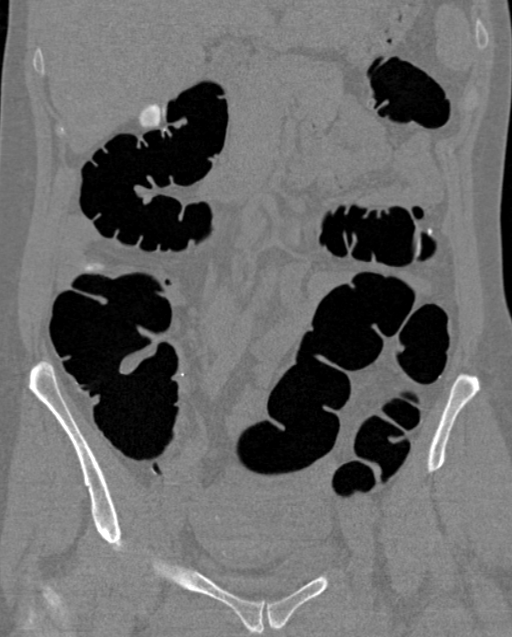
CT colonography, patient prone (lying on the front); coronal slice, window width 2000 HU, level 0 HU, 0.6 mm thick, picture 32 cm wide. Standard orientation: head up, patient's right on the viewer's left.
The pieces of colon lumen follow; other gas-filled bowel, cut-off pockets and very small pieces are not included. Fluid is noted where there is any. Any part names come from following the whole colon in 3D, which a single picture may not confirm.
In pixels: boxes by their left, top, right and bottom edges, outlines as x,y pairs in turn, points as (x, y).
Colon lumen: 11 pieces.
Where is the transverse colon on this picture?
On the patient's right, outline (201,83,218,85,222,93,216,97,226,104,223,143,206,158,210,167,188,185,169,174,169,183,159,186,146,174,150,187,135,183,132,190,144,206,160,195,179,202,178,221,187,206,205,203,208,233,197,241,189,238,180,249,161,249,160,243,144,249,142,234,135,243,122,242,119,228,106,237,94,223,101,212,89,218,81,206,84,165,90,161,96,168,95,153,107,154,105,145,118,135,134,136,136,149,141,142,149,145,143,136,150,131,170,139,168,127,178,130,188,120,167,121,169,102), 3.0 cm wide; on the patient's left, (l=320, t=206, r=414, b=265), 2.7 cm wide; on the patient's left, (l=420, t=234, r=434, b=260), 0.7 cm wide, gas-filled; some tagged residue lies along the wall.
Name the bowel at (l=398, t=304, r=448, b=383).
Sigmoid colon, 2.8 cm wide.
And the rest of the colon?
Cecum near the ascending colon, on the patient's right, (l=50, t=273, r=177, b=459), 4.7 cm wide.
Hepatic flexure, on the patient's right, (l=139, t=104, r=164, b=126), 1.3 cm wide, filled with fluid, tagged bright, near 500 HU.
Sigmoid colon, on the patient's left, outline (364,272,396,278,412,291,413,300,392,335,385,335,376,322,370,324,382,344,376,358,361,368,346,369,319,352,313,355,322,364,343,373,349,385,342,406,321,406,338,420,331,448,301,468,266,473,251,469,239,454,242,435,265,421,279,431,286,429,269,413,270,395,297,364,304,336,314,330,313,319,321,301,336,287,347,285,353,290,353,278), 3.6 cm wide.
Sigmoid colon, on the patient's left, (l=333, t=462, r=374, b=495), 1.7 cm wide.
Sigmoid colon, on the patient's left, outline (374,416,402,432,399,435,390,434,386,437,391,444,398,444,405,440,409,444,402,462,385,480,382,480,383,470,380,464,373,459,358,455,355,449,356,437,360,428), 2.0 cm wide.
Left colic (splenic) flexure, on the patient's left, (l=368, t=57, r=448, b=127), 3.0 cm wide.
Sigmoid colon, on the patient's left, outline (394,399,404,401,417,409,418,421,410,429,406,429,383,410,386,404,391,403), 1.4 cm wide.